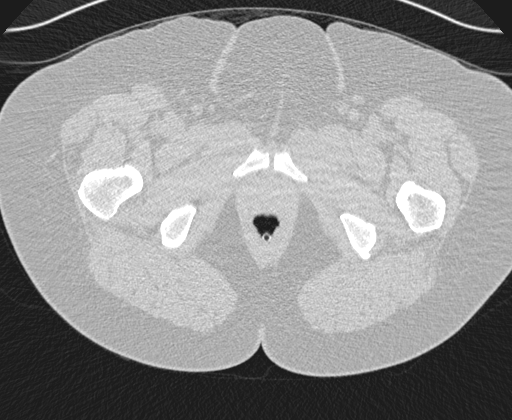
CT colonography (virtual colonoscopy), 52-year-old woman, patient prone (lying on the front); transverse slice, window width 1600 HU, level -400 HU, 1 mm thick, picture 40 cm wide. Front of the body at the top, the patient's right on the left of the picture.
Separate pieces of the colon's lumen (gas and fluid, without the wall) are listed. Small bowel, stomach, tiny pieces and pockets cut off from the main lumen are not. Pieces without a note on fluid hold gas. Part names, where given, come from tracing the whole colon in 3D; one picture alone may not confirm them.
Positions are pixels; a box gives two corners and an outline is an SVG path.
Height: about 16 cm below the top of the iliac crests. The open lumen of the colon shows in one place.
1. Rectum, near the midline: x1=254 y1=216 x2=277 y2=234; 1.1 cm wide.